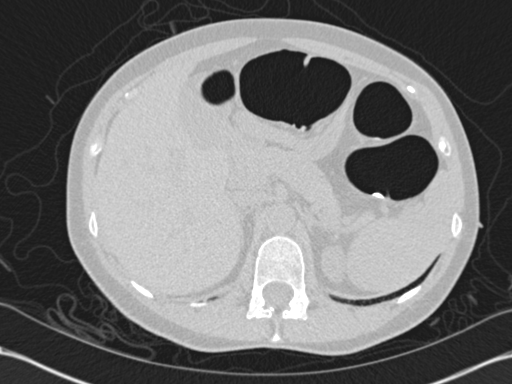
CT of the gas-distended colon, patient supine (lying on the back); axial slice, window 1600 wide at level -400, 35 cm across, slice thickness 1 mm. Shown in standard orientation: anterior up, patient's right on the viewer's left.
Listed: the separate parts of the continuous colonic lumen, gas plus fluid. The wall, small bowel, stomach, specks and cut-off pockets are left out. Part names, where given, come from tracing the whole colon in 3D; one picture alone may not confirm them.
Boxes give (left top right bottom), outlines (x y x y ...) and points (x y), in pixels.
Level: about 12 cm above the top of the iliac crests. The open lumen of the colon shows in 4 places.
1. Transverse colon near the hepatic flexure, on the patient's right: (203 71 233 103); 1.9 cm wide; no fluid.
2. Transverse colon, near the midline: (240 50 350 128); 4.5 cm wide; gas only.
3. Descending colon near the splenic flexure, on the patient's left: (346 136 437 199); 3.9 cm wide; gas, with bright residue at its wall.
4. Transverse colon near the splenic flexure, on the patient's left: (354 82 411 137); 3.5 cm wide; no fluid.